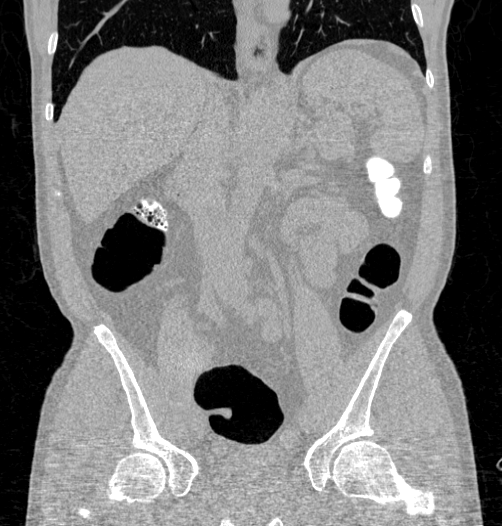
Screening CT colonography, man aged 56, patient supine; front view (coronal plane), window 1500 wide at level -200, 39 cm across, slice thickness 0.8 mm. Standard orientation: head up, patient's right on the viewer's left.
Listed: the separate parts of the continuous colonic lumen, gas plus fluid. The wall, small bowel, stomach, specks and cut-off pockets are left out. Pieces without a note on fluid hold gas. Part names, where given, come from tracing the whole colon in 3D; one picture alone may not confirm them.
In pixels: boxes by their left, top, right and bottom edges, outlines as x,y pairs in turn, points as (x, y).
The open lumen of the colon shows in 7 places.
1. Ascending colon, on the patient's right: (l=92, t=213, r=163, b=291); 4.2 cm wide.
2. Ascending colon, on the patient's right: outline (142,200,151,200,157,202,167,212,167,224,165,228,159,228,155,226,134,210,134,208,138,206); 1.6 cm wide; part gas, part fluid.
3. Sigmoid colon, near the midline: (l=194, t=365, r=282, b=442); 3.8 cm wide.
4. Junction of the sigmoid and descending colon, on the patient's left: (l=340, t=298, r=374, b=331); 2.3 cm wide.
5. Junction of the sigmoid and descending colon, on the patient's left: (l=348, t=279, r=372, b=296); 0.9 cm wide.
6. Descending colon, on the patient's left: (l=359, t=245, r=399, b=288); 2.6 cm wide.
7. Descending colon, on the patient's left: outline (373,157,379,157,389,163,393,169,392,176,399,181,399,187,395,195,401,202,401,209,394,217,386,216,379,207,375,192,375,183,370,179,366,165); 1.9 cm wide; filled with fluid, contrast-tagged, about 1300 HU.